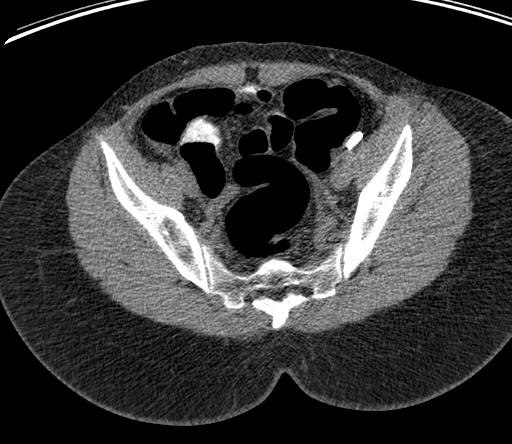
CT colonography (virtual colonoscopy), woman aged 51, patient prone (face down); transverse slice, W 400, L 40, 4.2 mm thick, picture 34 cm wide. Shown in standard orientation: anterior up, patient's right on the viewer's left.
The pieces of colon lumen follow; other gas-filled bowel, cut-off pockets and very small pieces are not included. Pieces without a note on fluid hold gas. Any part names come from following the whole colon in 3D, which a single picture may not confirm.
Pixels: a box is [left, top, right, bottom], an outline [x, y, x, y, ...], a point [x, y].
Height: about 8 cm below the iliac crests. 2 separate pieces of colon lumen.
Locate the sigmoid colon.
On the patient's left, outline [305, 81, 321, 82, 327, 93, 342, 88, 358, 108, 355, 125, 337, 145, 328, 148, 327, 162, 323, 167, 316, 167, 298, 156, 297, 129, 307, 123, 334, 117, 341, 109, 338, 105, 329, 104, 292, 117, 287, 112, 286, 95, 293, 85], 2.2 cm wide.
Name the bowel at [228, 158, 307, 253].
Rectosigmoid region, 3.0 cm wide.